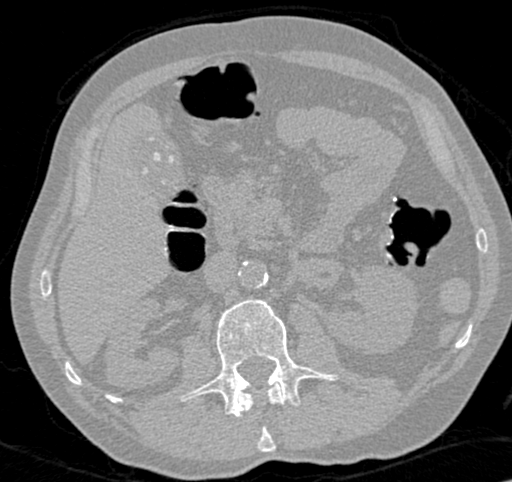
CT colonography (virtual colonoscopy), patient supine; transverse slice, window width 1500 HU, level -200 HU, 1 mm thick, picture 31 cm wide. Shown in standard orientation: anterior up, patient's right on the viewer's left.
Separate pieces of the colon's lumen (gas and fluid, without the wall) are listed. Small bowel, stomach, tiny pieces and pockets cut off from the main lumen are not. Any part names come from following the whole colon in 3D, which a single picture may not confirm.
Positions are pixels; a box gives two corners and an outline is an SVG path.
Level: about 6 cm above the top of the iliac crests. Colon lumen: 5 pieces.
Right colic (hepatic) flexure, on the patient's right, at x1=163 y1=207 x2=205 y2=227: 1.2 cm wide, filled with gas. Right colic (hepatic) flexure, on the patient's right, at x1=168 y1=232 x2=204 y2=270: 2.0 cm wide, gas, with bright residue at its wall. Right colic (hepatic) flexure, on the patient's right, at x1=174 y1=191 x2=195 y2=201: 0.7 cm wide, gas-filled, no fluid. Transverse colon, near the midline, at x1=181 y1=63 x2=255 y2=118: 2.8 cm wide, filled with gas. Descending colon near the left colic (splenic) flexure, on the patient's left, at outline M400 199L405 200L411 208L426 210L432 218L436 211H444L448 215L449 226L446 232L427 248L422 265L416 263L420 248L413 241L407 240L402 244L410 254L405 256L407 259L405 264H400L387 249L395 239L390 225L394 215L401 209L397 204Z: 2.0 cm wide, gas, with bright residue at its wall.
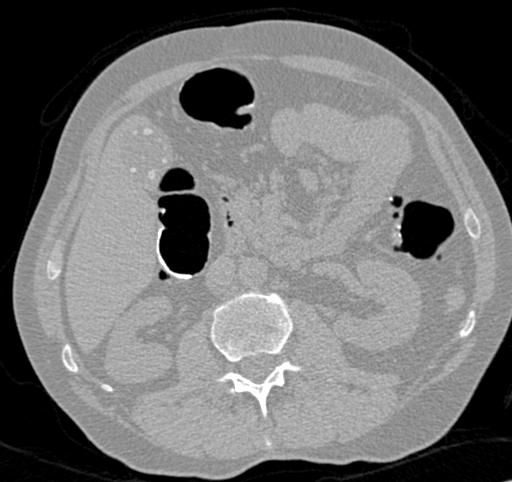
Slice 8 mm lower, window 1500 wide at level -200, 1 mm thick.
Colon lumen: 4 pieces.
Right colic (hepatic) flexure, on the patient's right, at x1=158 y1=195 x2=209 y2=273: 2.9 cm wide, gas, with bright residue at its wall. Right colic (hepatic) flexure, on the patient's right, at x1=160 y1=168 x2=193 y2=190: 1.3 cm wide, no fluid. Transverse colon, near the midline, at x1=180 y1=68 x2=253 y2=128: 3.1 cm wide, no fluid. Descending colon, on the patient's left, at x1=401 y1=201 x2=453 y2=257: 2.7 cm wide, gas only.
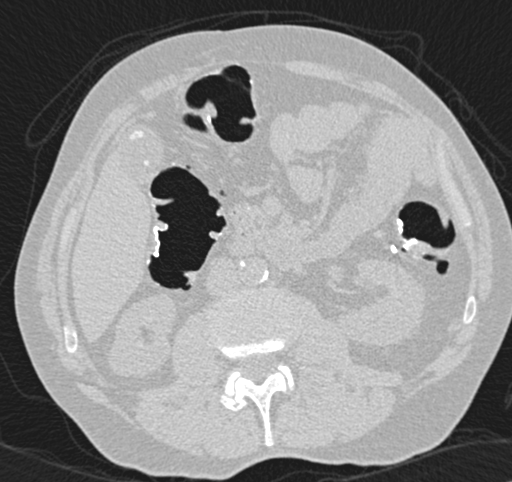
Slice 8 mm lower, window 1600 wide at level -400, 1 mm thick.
Colon lumen: 4 pieces.
Right colic (hepatic) flexure, on the patient's right, at outline M175 167L187 171L206 188L218 203L215 215L224 220L219 231L211 229L207 233L214 241L200 266L182 271L187 289L162 285L149 268L152 256L160 255L159 231L169 228L167 222L158 218L156 208L174 201L172 197L154 196L151 187L157 176Z: 2.9 cm wide, gas-filled; some tagged residue lies along the wall. Transverse colon, on the patient's right, at x1=185 y1=115 x2=205 y2=129: 0.7 cm wide, gas only. Transverse colon, near the midline, at outline M231 66L242 68L248 75L249 88L242 87L248 91L254 111L252 117L242 116L238 120L240 125H250L251 131L246 138L237 141L222 138L215 129L212 119L217 117L218 111L210 99L207 98L197 107L190 105L186 98L195 82L208 76L222 75Z: 2.1 cm wide, gas-filled, no fluid. Descending colon, on the patient's left, at outline M412 202H421L432 207L436 211L443 229L445 230L449 226L450 221L454 233L451 242L446 246H433L429 242L414 236L406 237L403 235L404 222L399 215L401 210Z: 2.1 cm wide, gas, with bright residue at its wall.